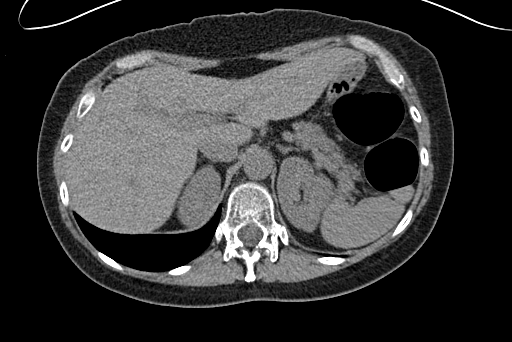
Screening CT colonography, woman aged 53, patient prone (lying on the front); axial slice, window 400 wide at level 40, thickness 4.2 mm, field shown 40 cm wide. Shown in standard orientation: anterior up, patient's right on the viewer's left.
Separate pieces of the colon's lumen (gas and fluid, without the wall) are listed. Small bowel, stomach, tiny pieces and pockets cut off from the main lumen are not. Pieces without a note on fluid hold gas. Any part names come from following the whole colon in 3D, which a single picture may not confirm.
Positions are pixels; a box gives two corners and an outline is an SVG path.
Height: about 13 cm above the top of the iliac crests. Colon lumen: 2 pieces.
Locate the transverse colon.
On the patient's left, x1=335 y1=94 x2=402 y2=143, 3.5 cm wide.
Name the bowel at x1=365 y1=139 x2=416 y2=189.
Descending colon, 3.5 cm wide.